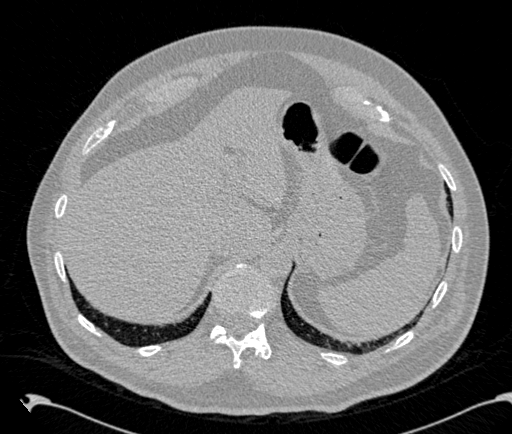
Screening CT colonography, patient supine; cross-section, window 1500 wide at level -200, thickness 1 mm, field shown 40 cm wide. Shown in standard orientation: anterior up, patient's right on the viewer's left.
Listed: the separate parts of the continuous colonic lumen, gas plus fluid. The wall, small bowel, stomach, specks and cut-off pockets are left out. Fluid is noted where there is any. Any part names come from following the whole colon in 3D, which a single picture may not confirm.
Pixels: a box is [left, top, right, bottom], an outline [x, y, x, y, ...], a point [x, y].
The slice lies about 15 cm above the top of the iliac crests. Colon lumen: 2 pieces.
| Part | Side | Place | Width |
| --- | --- | --- | --- |
| left colic (splenic) flexure | on the patient's left | outline [347, 133, 355, 135, 361, 139, 361, 142, 350, 159, 347, 162, 343, 163, 332, 153, 332, 151, 334, 149, 333, 147, 336, 145, 338, 141, 337, 140, 342, 135] | 1.6 cm |
| left colic (splenic) flexure | on the patient's left | outline [365, 146, 369, 147, 372, 152, 376, 155, 377, 161, 372, 169, 369, 171, 363, 173, 356, 172, 351, 169, 351, 164] | 1.6 cm |
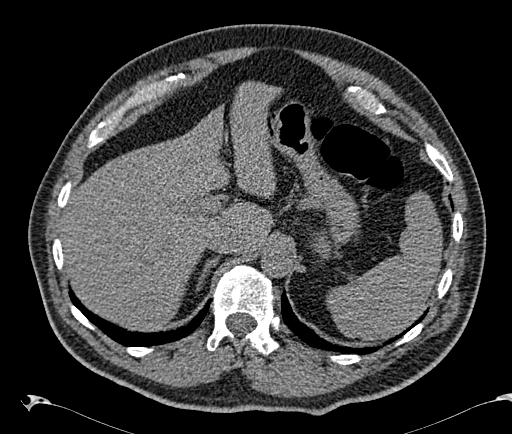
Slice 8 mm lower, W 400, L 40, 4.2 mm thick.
2 separate pieces of colon lumen.
| Part | Side | Place | Width |
| --- | --- | --- | --- |
| left colic (splenic) flexure | on the patient's left | [322, 126, 388, 177] | 3.5 cm |
| descending colon running into the left colic (splenic) flexure | on the patient's left | outline [390, 159, 394, 159, 400, 168, 400, 174, 398, 179, 393, 184, 387, 186, 379, 185, 372, 182, 371, 178] | 1.6 cm |
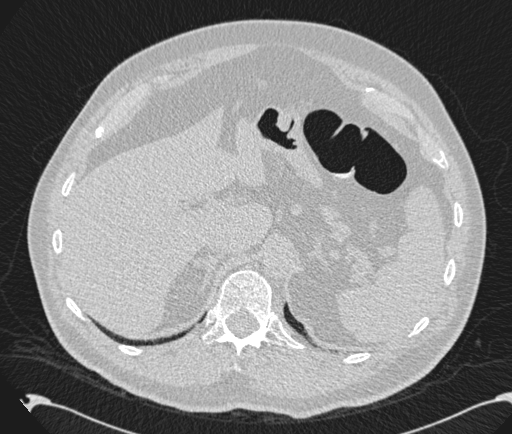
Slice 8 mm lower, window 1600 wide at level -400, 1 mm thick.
Colon lumen: one piece.
| Part | Side | Place | Width | Content |
| --- | --- | --- | --- | --- |
| left colic (splenic) flexure running into the transverse colon | on the patient's left | outline [319, 110, 330, 111, 341, 120, 331, 139, 349, 124, 359, 129, 362, 141, 369, 133, 366, 128, 380, 136, 405, 165, 402, 181, 393, 190, 381, 193, 355, 178, 354, 165, 345, 172, 324, 167, 304, 133, 305, 119] | 3.6 cm | gas-filled; some tagged residue lies along the wall |